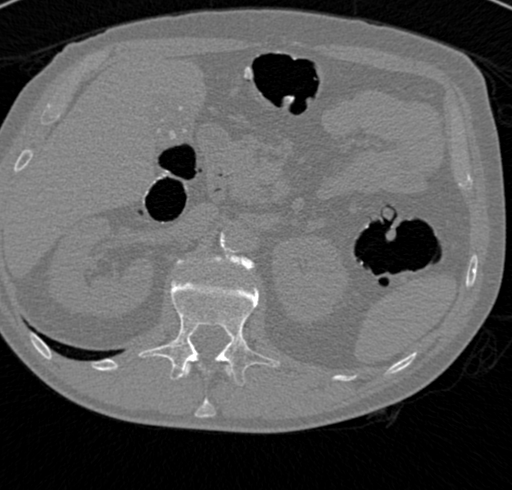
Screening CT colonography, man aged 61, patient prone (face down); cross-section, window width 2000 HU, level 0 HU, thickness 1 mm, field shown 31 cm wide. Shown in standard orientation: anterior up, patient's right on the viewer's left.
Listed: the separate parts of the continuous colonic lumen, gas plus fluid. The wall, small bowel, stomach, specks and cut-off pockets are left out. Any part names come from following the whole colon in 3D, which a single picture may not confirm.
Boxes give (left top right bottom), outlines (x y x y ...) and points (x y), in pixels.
The slice lies about 8 cm above the iliac crests. Colon lumen: 4 pieces.
1. Right colic (hepatic) flexure, on the patient's right: (146 178 185 220); 2.2 cm wide; gas, with bright residue at its wall.
2. Right colic (hepatic) flexure, near the midline: (159 145 195 178); 1.7 cm wide; filled with gas.
3. Transverse colon, on the patient's left: (252 54 317 113); 2.5 cm wide; gas, with bright residue at its wall.
4. Descending colon, on the patient's left: (355 219 440 274); 2.5 cm wide; gas-filled, no fluid.